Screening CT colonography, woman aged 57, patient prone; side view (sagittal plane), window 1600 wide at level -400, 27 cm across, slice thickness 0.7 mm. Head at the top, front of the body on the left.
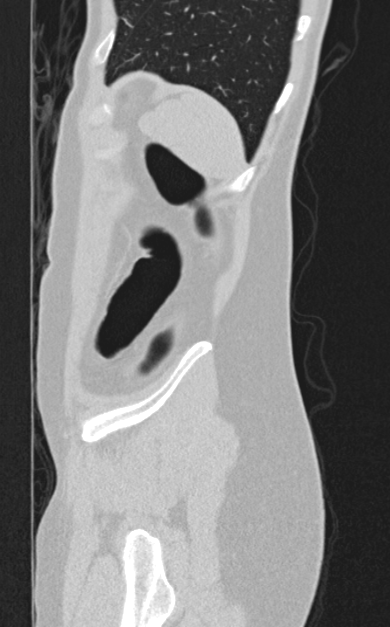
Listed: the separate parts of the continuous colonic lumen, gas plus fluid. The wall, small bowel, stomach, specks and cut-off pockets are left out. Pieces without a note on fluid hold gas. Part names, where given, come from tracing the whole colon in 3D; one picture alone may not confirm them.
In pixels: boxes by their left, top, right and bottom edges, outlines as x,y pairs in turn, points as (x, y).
The plane lies 10 cm left of the midline. 4 separate pieces of colon lumen.
| Part | Place | Width |
| --- | --- | --- |
| transverse colon | outline (153,230,168,234,175,243,180,262,178,279,131,341,104,356,97,345,101,325,112,297,132,274,136,262,153,256,152,249,142,242) | 3.0 cm |
| descending colon | outline (152,144,164,147,200,175,203,179,203,187,196,196,179,204,171,203,163,196,147,166,146,152,148,146) | 2.6 cm |
| junction of the sigmoid and descending colon | (l=151, t=337, r=167, b=360) | 0.9 cm |
| descending colon | (l=198, t=212, r=207, b=229) | 0.6 cm |